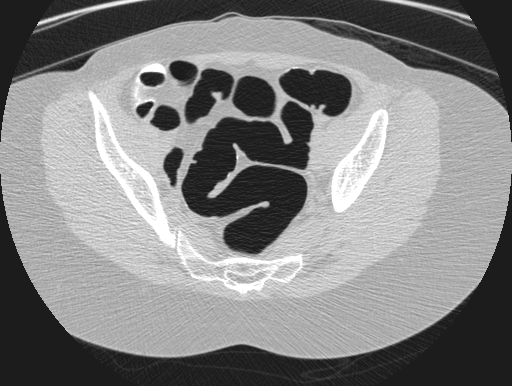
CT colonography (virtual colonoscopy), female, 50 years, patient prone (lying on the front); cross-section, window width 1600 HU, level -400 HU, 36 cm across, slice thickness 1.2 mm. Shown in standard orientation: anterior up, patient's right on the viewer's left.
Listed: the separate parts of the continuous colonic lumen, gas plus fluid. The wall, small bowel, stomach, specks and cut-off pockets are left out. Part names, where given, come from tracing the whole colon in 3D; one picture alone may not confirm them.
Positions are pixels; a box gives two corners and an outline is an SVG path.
Height: about 8 cm below the top of the iliac crests. Colon lumen: 2 pieces.
1. Sigmoid colon near the rectum, across the midline: outline M288 102L310 114L312 127L305 142L306 165L299 168L253 160L233 142V169L215 183L206 197L215 198L243 170L263 166L300 175L306 186L304 201L277 236L258 252L235 249L226 243L225 228L256 208L269 207L270 202L261 200L223 215L200 214L189 207L183 182L191 164L197 162L193 158L203 149L207 134L224 118L269 122L277 128L282 142L290 144L293 138L282 119Z; 2.8 cm wide; gas-filled, no fluid.
2. Sigmoid colon, on the patient's left: x1=280 y1=69 x2=350 y2=115; 2.3 cm wide; no fluid.
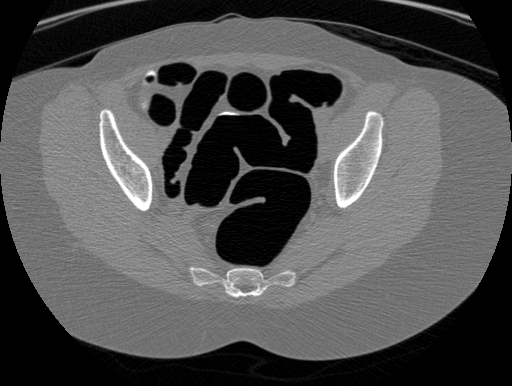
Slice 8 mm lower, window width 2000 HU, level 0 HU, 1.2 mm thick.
2 separate pieces of colon lumen.
1. Sigmoid colon, across the midline: outline M292 70L329 74L341 86L331 104L325 100L314 106L295 93L287 98L310 111L316 138L311 167L303 172L284 166L251 165L234 145L231 148L238 159V170L218 203H187L185 187L194 155L217 117L259 115L277 130L281 144L288 145L291 136L269 113L273 99L270 81L273 76Z; 3.0 cm wide; gas, with bright residue at its wall.
2. Upper rectum or lowest sigmoid colon, near the midline: x1=216 y1=170 x2=310 y2=265; 4.1 cm wide; gas only.
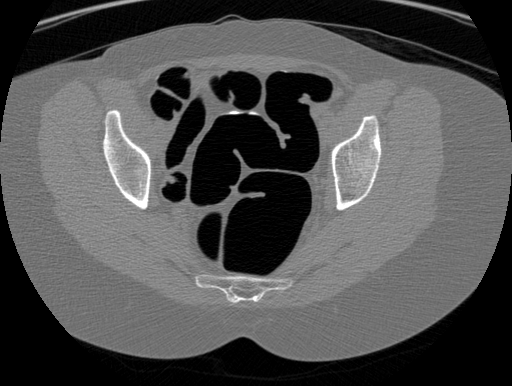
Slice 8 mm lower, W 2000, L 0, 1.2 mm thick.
3 separate pieces of colon lumen.
1. Sigmoid colon, across the midline: outline M276 72L312 74L331 84L330 94L324 100H313L307 92L296 99L308 106L317 134L318 155L313 165L302 172L251 167L234 147L231 151L240 170L235 183L228 185L227 195L215 203L193 202V163L200 143L217 118L258 116L274 131L279 147L286 148L285 140L291 135L281 130L265 108L266 82Z; 3.1 cm wide; gas, with bright residue at its wall.
2. Rectum: x1=198 y1=214 x2=220 y2=258; 1.5 cm wide; no fluid.
3. Upper rectum or lowest sigmoid colon, near the midline: x1=224 y1=172 x2=310 y2=274; 4.8 cm wide; filled with gas.